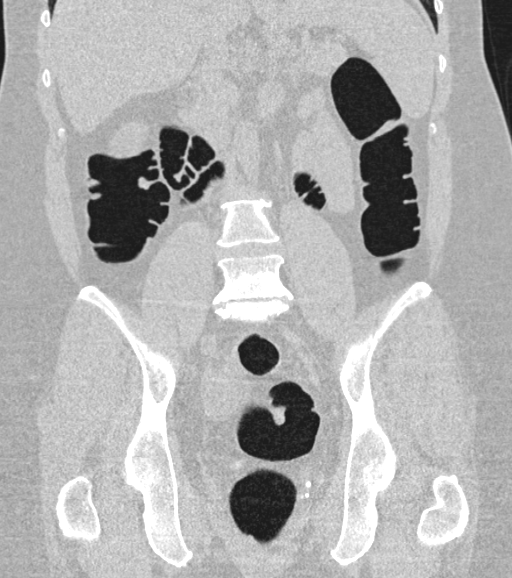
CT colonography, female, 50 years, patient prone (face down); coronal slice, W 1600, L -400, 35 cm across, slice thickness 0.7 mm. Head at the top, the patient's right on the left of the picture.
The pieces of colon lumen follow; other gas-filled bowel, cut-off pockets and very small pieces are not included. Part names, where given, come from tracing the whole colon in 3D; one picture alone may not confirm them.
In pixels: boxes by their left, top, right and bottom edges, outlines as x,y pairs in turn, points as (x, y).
The open lumen of the colon shows in 7 places.
1. Right colic (hepatic) flexure running into the ascending colon, on the patient's right: (l=88, t=150, r=169, b=262); 3.8 cm wide; no fluid.
2. Rectum, near the midline: (l=230, t=471, r=295, b=540); 4.0 cm wide; no fluid.
3. Sigmoid colon, near the midline: (l=238, t=335, r=277, b=373); 2.3 cm wide; gas only.
4. Sigmoid colon near the rectum, near the midline: (l=238, t=383, r=318, b=460); 2.8 cm wide; no fluid.
5. Left colic (splenic) flexure, on the patient's left: outline (349,58,364,60,373,67,400,109,398,118,387,119,363,139,350,132,336,107,332,92,332,78); 3.8 cm wide; gas only.
6. Descending colon, on the patient's left: (l=360, t=126, r=418, b=255); 3.5 cm wide; no fluid.
7. Descending colon, on the patient's left: (l=382, t=261, r=398, b=269); 0.6 cm wide; no fluid.